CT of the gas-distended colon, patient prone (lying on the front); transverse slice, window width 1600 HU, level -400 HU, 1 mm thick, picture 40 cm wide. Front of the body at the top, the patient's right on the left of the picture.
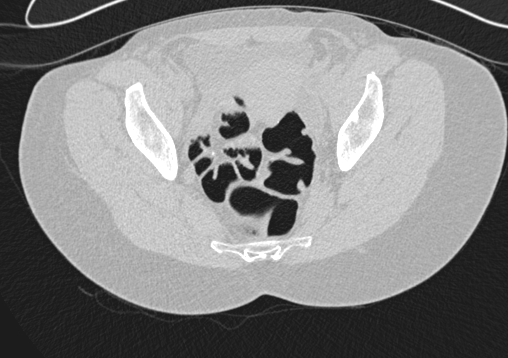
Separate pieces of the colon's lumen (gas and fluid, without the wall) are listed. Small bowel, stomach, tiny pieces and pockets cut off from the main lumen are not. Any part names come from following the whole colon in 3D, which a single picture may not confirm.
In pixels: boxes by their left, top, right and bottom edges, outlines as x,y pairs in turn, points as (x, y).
Height: about 10 cm below the iliac crests. The open lumen of the colon shows in 2 places.
1. Sigmoid colon near the rectum, near the midline: outline (244,187,254,188,278,199,295,201,296,209,291,227,281,234,268,234,275,205,257,213,242,213,236,209,232,205,230,197,236,189); 2.0 cm wide; filled with gas.
2. Sigmoid colon, near the midline: outline (293,112,304,125,300,133,310,139,310,149,314,157,309,183,306,185,299,178,295,185,298,192,284,193,264,184,272,174,270,165,275,161,297,166,305,162,291,155,292,151,287,146,272,151,265,147,262,140,266,129,274,128,288,113); 2.1 cm wide; filled with gas.
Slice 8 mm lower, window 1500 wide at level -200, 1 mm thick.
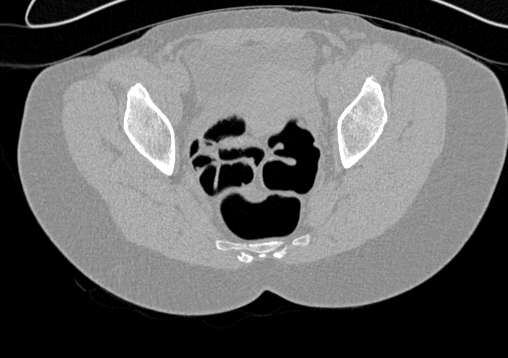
The open lumen of the colon shows in 2 places.
1. Rectosigmoid region, across the midline: (l=221, t=194, r=299, b=238); 3.0 cm wide; filled with gas.
2. Sigmoid colon, on the patient's left: outline (290,122,309,132,313,139,312,145,319,153,312,185,301,193,293,189,269,188,263,177,263,167,267,163,280,161,288,166,297,163,294,157,275,153,285,147,281,141,277,141,271,147,269,145,269,139,280,134); 2.2 cm wide; gas-filled, no fluid.
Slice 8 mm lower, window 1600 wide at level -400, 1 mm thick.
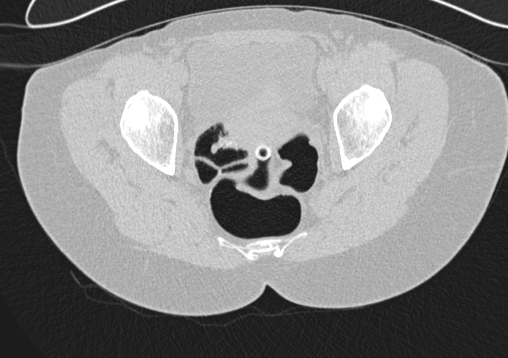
The open lumen of the colon shows in 3 places.
1. Rectosigmoid region, near the midline: (l=211, t=179, r=300, b=237); 3.3 cm wide; gas only.
2. Rectum, near the midline: outline (259,161,260,164,265,164,264,169,266,171,265,185,260,188,255,187,249,184,248,182,249,178,253,176,256,170,259,168); 1.1 cm wide; no fluid.
3. Sigmoid colon, on the patient's left: (l=278, t=136, r=317, b=191); 2.1 cm wide; filled with gas.